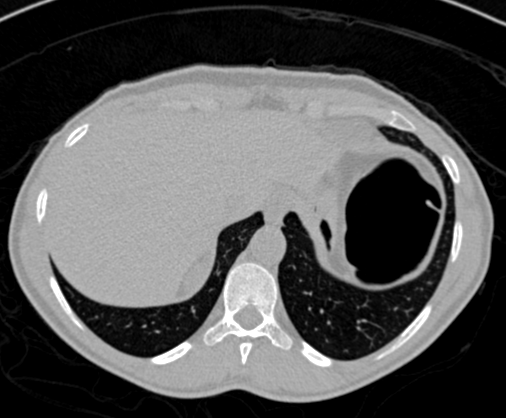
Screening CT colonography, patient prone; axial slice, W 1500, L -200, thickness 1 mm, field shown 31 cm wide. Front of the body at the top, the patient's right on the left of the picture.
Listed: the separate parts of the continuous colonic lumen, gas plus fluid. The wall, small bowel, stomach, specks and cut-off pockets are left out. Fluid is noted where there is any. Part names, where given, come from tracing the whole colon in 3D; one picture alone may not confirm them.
Pixels: a box is [left, top, right, bottom], an outline [x, y, x, y, ...], a point [x, y].
Level: about 19 cm above the top of the iliac crests. The open lumen of the colon shows in one place.
1. Colonic loop, on the patient's left: [345, 159, 440, 283]; 5.2 cm wide.